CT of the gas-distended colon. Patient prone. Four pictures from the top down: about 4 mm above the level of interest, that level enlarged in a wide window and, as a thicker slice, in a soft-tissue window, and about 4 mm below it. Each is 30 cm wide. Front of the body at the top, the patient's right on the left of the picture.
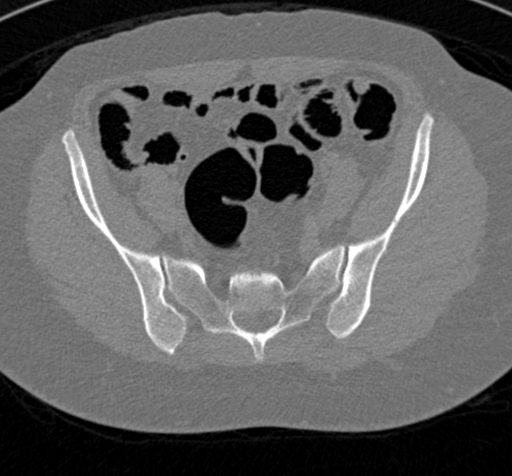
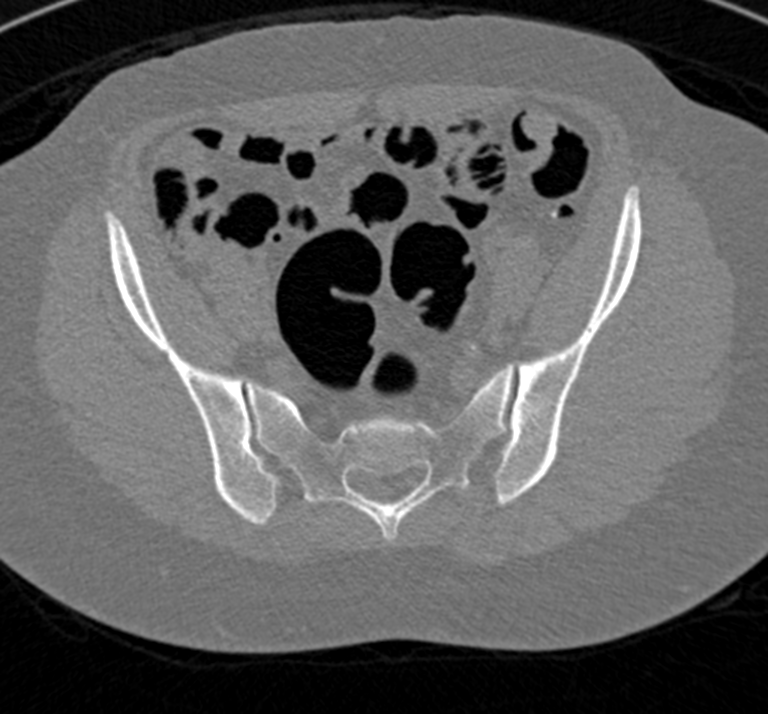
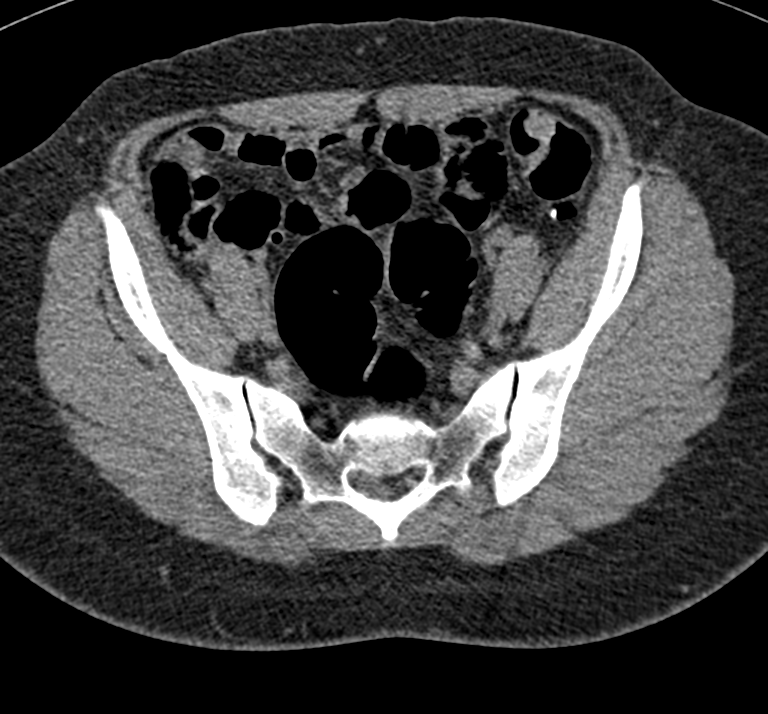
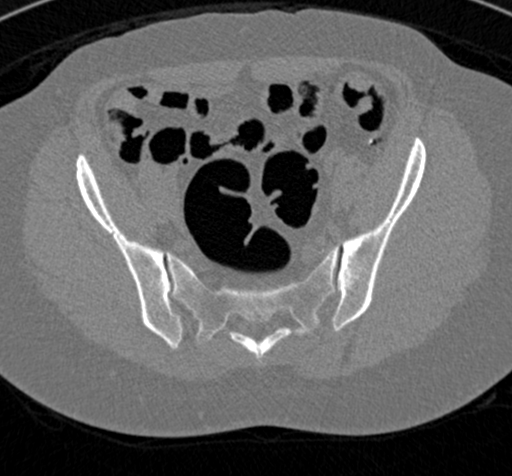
Level: about 6 cm below the iliac crests.
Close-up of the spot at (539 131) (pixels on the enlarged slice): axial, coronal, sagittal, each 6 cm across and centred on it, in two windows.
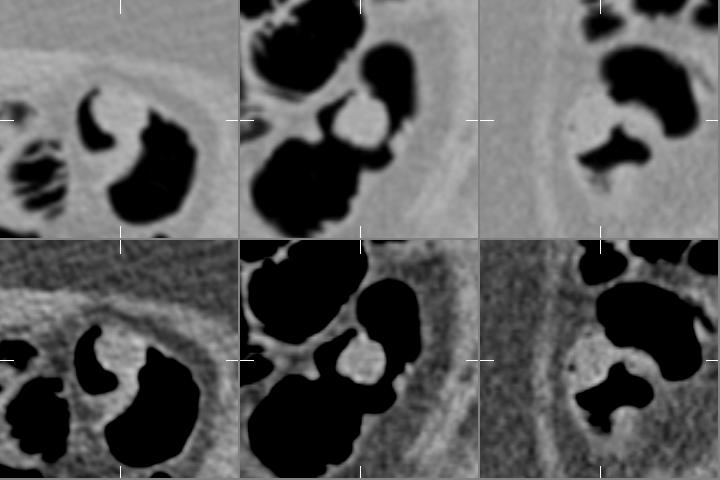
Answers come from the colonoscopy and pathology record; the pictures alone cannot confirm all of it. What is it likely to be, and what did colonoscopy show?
Polyp. One is recorded at this level. It was recorded as 18 mm, in the sigmoid colon.
Pathology: tubulovillous adenoma.
Size from colonoscopy. A polyp of 10 mm or more, or three of 6 to 9 mm, falls in C-RADS (2023) category C3.